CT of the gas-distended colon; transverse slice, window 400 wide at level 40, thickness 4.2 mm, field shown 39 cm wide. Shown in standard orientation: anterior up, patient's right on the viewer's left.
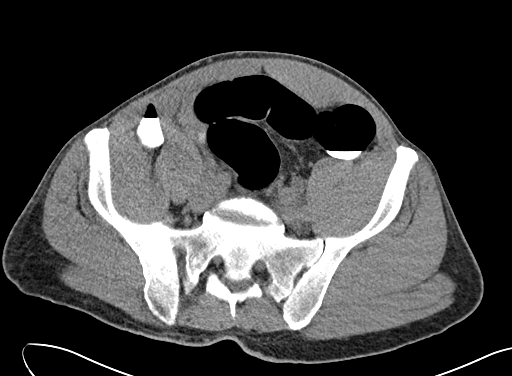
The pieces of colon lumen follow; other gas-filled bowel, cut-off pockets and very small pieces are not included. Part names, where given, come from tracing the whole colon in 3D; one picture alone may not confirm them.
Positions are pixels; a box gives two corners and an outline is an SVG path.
Patient supine (lying on the back): fluid settles along the back wall.
Height: about 6 cm below the iliac crests. The open lumen of the colon shows in 3 places.
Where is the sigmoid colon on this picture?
Across the midline, outline M256 76L274 81L311 109L313 116L308 132L289 137L269 122L275 98L258 118L239 112L212 119L199 114L197 102L205 90L225 82L232 86L236 79Z, 2.9 cm wide, gas only; near the midline, x1=208 y1=121 x2=278 y2=186, 3.4 cm wide, gas-filled, no fluid; on the patient's left, x1=318 y1=106 x2=373 y2=158, 2.6 cm wide, 10% of it is fluid, contrast-tagged, about 940 HU, up to 8 mm deep, fluid at x1=327 y1=149 x2=361 y2=158.
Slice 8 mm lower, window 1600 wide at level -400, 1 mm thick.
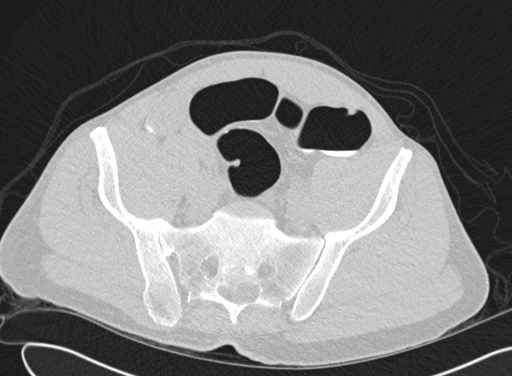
The open lumen of the colon shows in 4 places.
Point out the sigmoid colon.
Near the midline, x1=190 y1=78 x2=277 y2=134, 3.2 cm wide, gas only; near the midline, x1=218 y1=129 x2=279 y2=195, 3.0 cm wide, filled with gas; on the patient's left, x1=276 y1=99 x2=301 y2=127, 1.7 cm wide, gas-filled, no fluid; on the patient's left, x1=299 y1=107 x2=370 y2=155, 3.5 cm wide, 10% of it is fluid, contrast-tagged, about 680 HU, up to 6 mm deep, fluid at x1=303 y1=148 x2=356 y2=155.
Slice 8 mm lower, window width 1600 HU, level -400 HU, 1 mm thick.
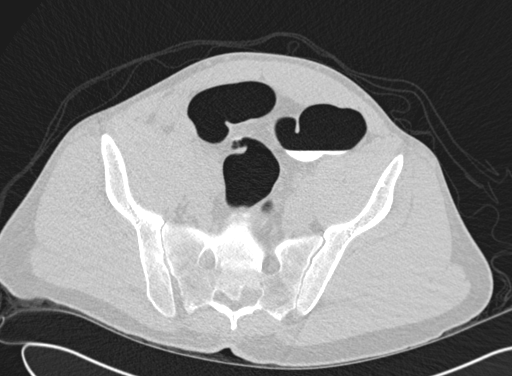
3 separate pieces of colon lumen.
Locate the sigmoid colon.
Near the midline, outline M243 82L261 83L272 90L275 99L270 110L237 122L226 119L223 123L227 132L219 141L202 138L188 114L192 99L208 89Z, 2.9 cm wide, gas only; sigmoid colon near the rectum, near the midline, x1=223 y1=138 x2=278 y2=205, 3.7 cm wide, filled with gas; on the patient's left, x1=276 y1=104 x2=365 y2=160, 3.8 cm wide, fluid fills about 10%, tagged bright, near 780 HU, up to 9 mm deep, fluid at x1=286 y1=149 x2=345 y2=160.